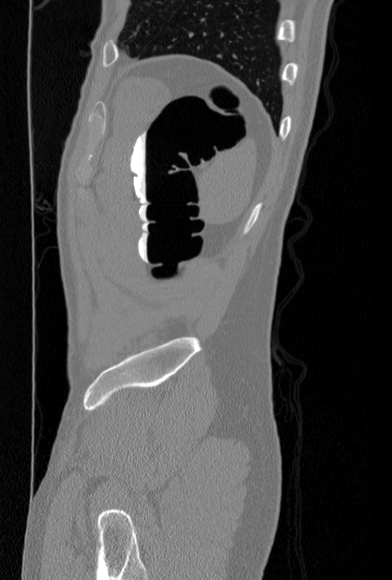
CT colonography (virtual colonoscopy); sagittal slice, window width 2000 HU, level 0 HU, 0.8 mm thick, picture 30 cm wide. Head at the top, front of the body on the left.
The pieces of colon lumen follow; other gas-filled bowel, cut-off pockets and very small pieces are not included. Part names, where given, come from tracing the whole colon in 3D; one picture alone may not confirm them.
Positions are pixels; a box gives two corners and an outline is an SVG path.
Position: prone (face down), as the fluid layers on the anterior side.
The plane lies 12 cm left of the midline. The open lumen of the colon shows in 2 places.
Descending colon at outline M184 97L199 98L222 116L241 117L244 135L230 147L218 149L213 145L214 155L206 160L201 157L197 164L190 162L186 151L177 152L188 167L172 163L173 169L166 172H191L197 201L186 205L198 210L197 215L188 219L199 220L203 226L190 235L200 236L202 242L196 255L176 264L175 273L157 277L152 269L163 264L145 262L138 250L143 222L130 158L137 138L168 104Z: 4.1 cm wide, fluid fills about 15%, tagged (1120 HU), fluid at x1=130 y1=131 x2=151 y2=263. Descending colon near the splenic flexure at outline M219 87L228 90L237 99V105L233 108L236 112L227 111L226 108L218 106L213 101V98L211 97L212 90Z: 1.4 cm wide, gas only.